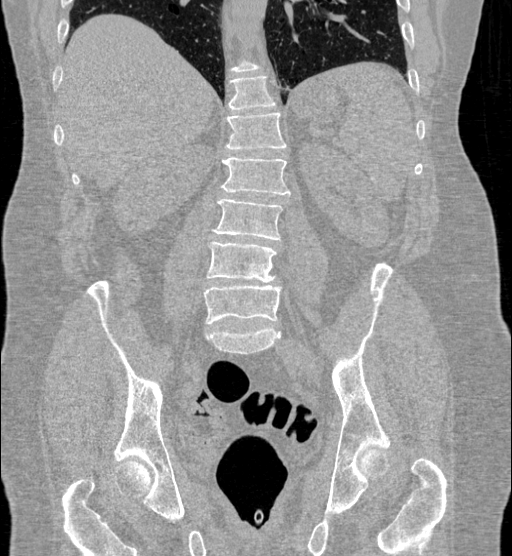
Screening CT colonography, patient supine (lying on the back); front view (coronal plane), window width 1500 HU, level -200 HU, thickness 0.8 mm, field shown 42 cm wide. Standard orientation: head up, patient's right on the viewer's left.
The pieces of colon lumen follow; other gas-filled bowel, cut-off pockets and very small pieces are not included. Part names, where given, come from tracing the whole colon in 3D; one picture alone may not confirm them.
Boxes give (left top right bottom), outlines (x y x y ...) and points (x y), in pixels.
Colon lumen: 4 pieces.
1. Sigmoid colon, near the midline: (207 362 248 401); 3.0 cm wide; gas only.
2. Rectum, near the midline: outline (243 437 257 437 268 443 286 470 282 488 268 510 267 519 258 528 241 518 219 486 216 475 225 453); 5.2 cm wide; gas-filled, no fluid.
3. Sigmoid colon, near the midline: outline (255 392 258 393 257 406 261 406 266 400 266 395 269 394 272 395 273 402 279 397 285 399 289 403 290 409 282 427 277 427 272 423 277 412 274 403 269 409 265 421 257 424 253 420 251 422 247 420 241 406 242 403); 1.4 cm wide; gas-filled, no fluid.
4. Sigmoid colon, on the patient's left: outline (299 406 309 411 309 413 305 413 303 416 305 421 310 423 314 419 316 422 308 437 303 441 299 441 297 439 297 433 295 429 292 429 289 435 287 434 288 429 297 416 297 407); 1.3 cm wide; gas-filled, no fluid.